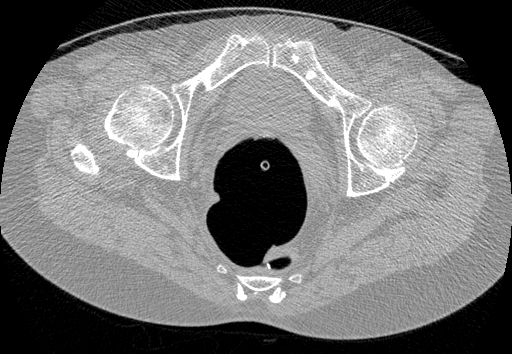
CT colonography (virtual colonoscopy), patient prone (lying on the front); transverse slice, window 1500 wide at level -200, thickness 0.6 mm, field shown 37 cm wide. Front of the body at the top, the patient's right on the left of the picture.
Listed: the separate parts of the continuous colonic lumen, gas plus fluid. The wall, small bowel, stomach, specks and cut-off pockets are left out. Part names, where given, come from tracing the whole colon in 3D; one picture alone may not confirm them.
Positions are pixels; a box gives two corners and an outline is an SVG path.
The slice lies about 12 cm below the iliac crests. The open lumen of the colon shows in 2 places.
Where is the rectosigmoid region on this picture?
Rectum near the sigmoid colon, near the midline, x1=207 y1=139 x2=306 y2=266, 6.2 cm wide, gas only; near the midline, x1=270 y1=258 x2=289 y2=268, 0.6 cm wide, filled with gas.